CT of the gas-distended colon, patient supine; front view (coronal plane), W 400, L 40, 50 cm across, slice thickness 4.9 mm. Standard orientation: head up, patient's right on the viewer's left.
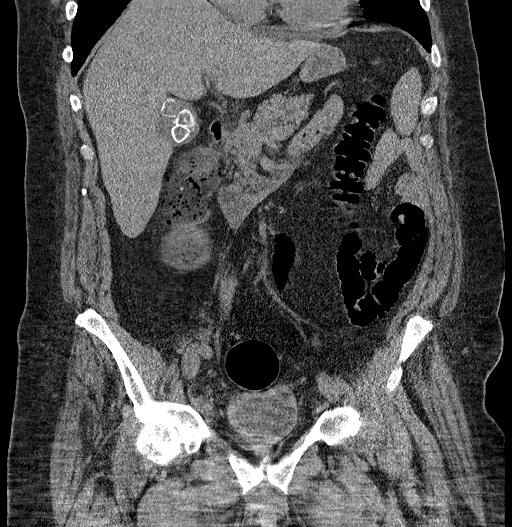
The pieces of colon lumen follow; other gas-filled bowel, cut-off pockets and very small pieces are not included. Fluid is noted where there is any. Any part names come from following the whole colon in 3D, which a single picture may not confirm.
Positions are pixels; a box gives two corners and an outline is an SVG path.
The open lumen of the colon shows in 5 places.
1. Colon, on the patient's right: x1=159 y1=151 x2=223 y2=259; 4.9 cm wide; both gas and fluid.
2. Colon, near the midline: x1=227 y1=341 x2=277 y2=388; 4.5 cm wide.
3. Colon, on the patient's left: outline M360 122L365 129L371 131V140L363 137L360 138L362 142L369 145L368 147L362 145L359 147L368 153L369 158L365 160L356 156L354 157L353 160L355 162L363 164L361 174H358L352 169H339L335 167L338 164L337 157L343 159L348 157L346 153L336 151V148L342 141L346 140L344 137L345 135L349 138L353 136V133L348 131L347 125L353 126Z; 1.6 cm wide.
4. Colon, on the patient's left: x1=343 y1=182 x2=361 y2=191; 0.7 cm wide.
5. Colon, on the patient's left: outline M370 106L378 107L383 111V116L381 118H374L377 123L375 125L371 124L366 119L361 120L362 112L366 110L367 107Z; 1.2 cm wide.